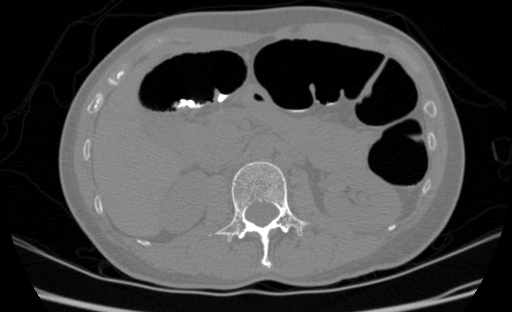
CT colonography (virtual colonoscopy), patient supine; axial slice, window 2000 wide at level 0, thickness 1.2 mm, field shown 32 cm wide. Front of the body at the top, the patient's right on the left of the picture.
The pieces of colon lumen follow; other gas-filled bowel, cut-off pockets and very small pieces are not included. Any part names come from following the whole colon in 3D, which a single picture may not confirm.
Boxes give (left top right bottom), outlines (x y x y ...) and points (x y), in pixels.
The slice lies about 9 cm above the top of the iliac crests. Colon lumen: 4 pieces.
Right colic (hepatic) flexure, on the patient's right, at (139 51 245 110): 2.8 cm wide, gas-filled; some tagged residue lies along the wall. Transverse colon, on the patient's left, at (254 40 383 108): 3.5 cm wide, gas-filled; some tagged residue lies along the wall. Transverse colon, on the patient's left, at outline (389 59 394 60 412 81 416 101 411 110 398 118 383 124 368 124 358 117 356 105 372 94 373 85): 2.8 cm wide, filled with gas. Descending colon, on the patient's left, at (368 120 427 184): 3.0 cm wide, no fluid.
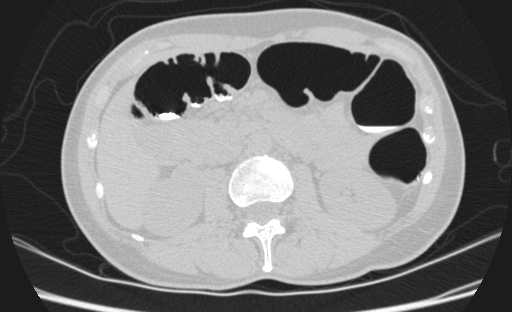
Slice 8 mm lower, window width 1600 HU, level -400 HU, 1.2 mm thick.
4 separate pieces of colon lumen.
Right colic (hepatic) flexure, on the patient's right, at outline (221 53 237 54 247 61 249 74 241 87 218 81 226 93 217 93 215 79 208 74 205 82 210 96 203 96 199 102 192 101 184 91 181 100 185 107 180 114 173 109 153 114 136 98 139 79 157 63 168 65 171 59 177 65 178 56 192 55 192 60 203 67 205 54 213 54 215 67): 2.8 cm wide, gas, with bright residue at its wall. Transverse colon, on the patient's left, at (257 43 378 106): 3.1 cm wide, gas-filled, no fluid. Transverse colon, on the patient's left, at (352 60 414 131): 3.2 cm wide, 5% of it is fluid, tagged bright, near 700 HU, up to 4 mm deep, fluid at (359 125 394 131). Descending colon, on the patient's left, at (369 128 425 182): 2.9 cm wide, filled with gas.
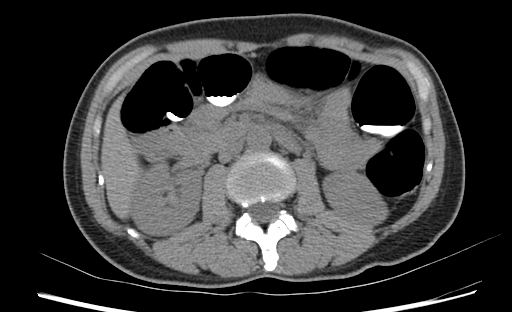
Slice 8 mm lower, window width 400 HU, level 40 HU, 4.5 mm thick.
5 separate pieces of colon lumen.
Ascending colon near the right colic (hepatic) flexure, on the patient's right, at outline (161 62 171 63 172 70 181 75 181 87 191 101 190 110 184 116 164 110 159 114 157 125 141 130 127 126 123 120 123 109 128 96 147 70): 2.7 cm wide, gas only. Transverse colon running into the right colic (hepatic) flexure, near the midline, at (201 55 249 105): 2.5 cm wide, about 15% fluid, tagged (950 HU), up to 9 mm deep, fluid at (207 92 238 105). Transverse colon, on the patient's left, at (270 49 348 85): 2.2 cm wide, gas-filled, no fluid. Transverse colon, on the patient's left, at (353 66 413 134): 3.5 cm wide, 10% of it is fluid, tagged bright, near 800 HU, up to 8 mm deep, fluid at (361 123 401 134). Descending colon, on the patient's left, at (368 131 422 194): 2.0 cm wide, gas only.